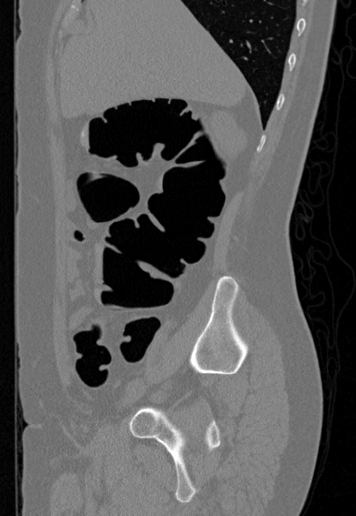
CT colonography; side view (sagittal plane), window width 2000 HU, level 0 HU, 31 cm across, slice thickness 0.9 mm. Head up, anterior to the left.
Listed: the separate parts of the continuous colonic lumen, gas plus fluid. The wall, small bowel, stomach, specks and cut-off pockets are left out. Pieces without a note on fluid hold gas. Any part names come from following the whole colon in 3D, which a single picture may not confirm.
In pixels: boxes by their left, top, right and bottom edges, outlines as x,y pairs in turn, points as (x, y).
The fluid lies against the anterior wall of the bowel, so the patient is prone.
The plane lies 7 cm right of the midline. The open lumen of the colon shows in 5 places.
1. Sigmoid colon: outline (94,327,99,331,95,343,107,350,110,359,108,363,102,363,98,367,100,371,106,370,105,379,100,384,91,386,80,377,76,368,77,360,81,359,83,354,77,350,74,337,78,333,90,331); 1.9 cm wide.
2. Transverse colon running into the hepatic flexure: outline (156,98,167,99,168,104,172,99,184,101,186,105,178,115,189,111,190,117,201,126,171,158,161,155,165,147,162,142,154,143,148,158,136,151,134,166,124,165,116,154,99,156,78,146,81,127,95,118,106,123,104,113,108,109,131,106,141,100,155,102); 4.1 cm wide; fluid fills about 5%, untagged (90 HU), up to 11 mm deep, fluid at (l=77, t=124, r=89, b=150).
3. Transverse colon: (l=77, t=173, r=138, b=221); 3.7 cm wide.
4. Ascending colon running into the cecum: outline (203,136,224,171,218,179,224,200,218,215,206,217,213,224,210,236,196,238,204,245,201,257,193,262,180,257,184,267,175,277,149,262,135,260,151,278,171,284,171,297,164,304,128,307,104,303,94,293,96,250,102,245,100,234,126,218,139,228,137,219,141,215,164,232,148,201,164,191,164,175,173,167,195,167,205,161,176,162); 4.8 cm wide; 5% of it is fluid, untagged (40 HU), fluid at (l=94, t=230, r=111, b=298).
5. Sigmoid colon: outline (150,318,157,319,159,321,159,326,155,330,141,358,134,361,127,360,120,347,123,342,127,343,132,339,129,334,124,335,126,325,139,319); 2.1 cm wide.